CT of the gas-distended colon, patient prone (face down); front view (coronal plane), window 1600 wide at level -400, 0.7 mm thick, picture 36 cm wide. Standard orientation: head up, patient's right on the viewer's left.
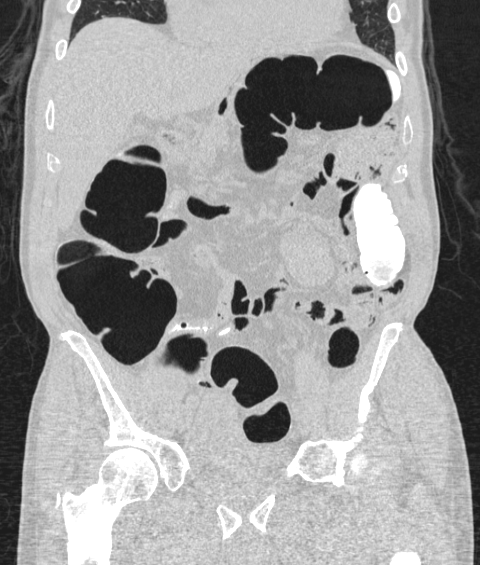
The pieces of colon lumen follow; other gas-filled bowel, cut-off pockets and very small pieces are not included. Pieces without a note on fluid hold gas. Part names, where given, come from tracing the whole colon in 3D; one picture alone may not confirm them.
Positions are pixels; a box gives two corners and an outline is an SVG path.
Colon lumen: 9 pieces.
| Part | Side | Place | Width | Content |
| --- | --- | --- | --- | --- |
| ascending colon | on the patient's right | outline M75 239L97 246L94 257L111 256L134 262L136 266L128 274L134 278L146 271L150 275L145 284L147 289L155 279L166 281L172 288L175 311L154 348L140 359L124 363L109 353L102 341L112 329L105 326L92 332L66 298L57 275L85 259L59 262L56 257L61 245Z | 4.7 cm | almost all gas |
| transverse colon near the right colic (hepatic) flexure | on the patient's right | x1=81 y1=160 x2=165 y2=251 | 4.5 cm | gas |
| transverse colon running into the right colic (hepatic) flexure | on the patient's right | outline M140 146L150 147L157 151L159 154V160H153L147 158L146 156L136 155L128 152Z | 0.8 cm | gas |
| cecum near the ascending colon | on the patient's right | x1=168 y1=335 x2=206 y2=370 | 2.0 cm | gas |
| sigmoid colon near the rectum | near the midline | outline M230 347L246 349L266 364L276 381L277 386L272 394L246 407L233 394L239 382L237 377H230L221 386L215 382L211 375L213 359L221 350Z | 2.6 cm | gas |
| splenic flexure running into the transverse colon | on the patient's left | outline M291 56L312 58L317 75L325 60L333 56L353 57L375 65L385 75L390 105L371 125L364 124L360 114L355 124L332 129L321 127L320 121L310 128L299 127L294 111L286 124L270 112V117L285 129L270 134L284 139L286 148L273 165L255 170L245 158L241 128L245 125L238 118L235 99L240 89L248 88L246 77L262 60Z | 4.5 cm | gas, with bright residue at its wall |
| sigmoid colon | on the patient's left | x1=244 y1=403 x2=289 y2=441 | 2.1 cm | gas |
| sigmoid colon near the descending colon | on the patient's left | x1=329 y1=328 x2=358 y2=367 | 2.0 cm | gas |
| descending colon | on the patient's left | x1=354 y1=183 x2=404 y2=285 | 3.3 cm | filled with fluid, contrast-tagged, about 1000 HU |